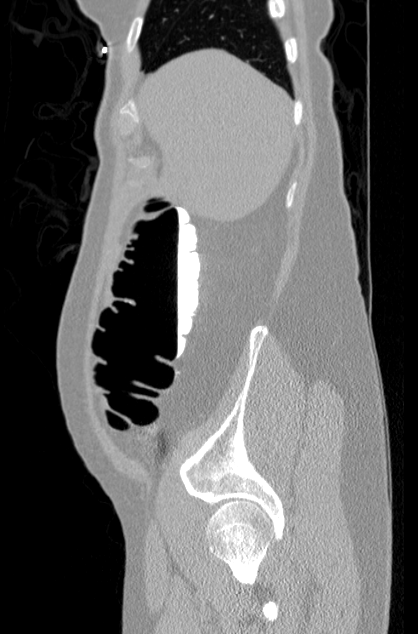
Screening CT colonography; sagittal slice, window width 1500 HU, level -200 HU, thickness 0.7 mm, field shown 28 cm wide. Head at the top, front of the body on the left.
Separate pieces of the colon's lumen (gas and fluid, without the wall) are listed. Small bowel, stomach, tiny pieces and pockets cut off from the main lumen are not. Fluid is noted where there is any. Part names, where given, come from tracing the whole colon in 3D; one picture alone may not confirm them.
Boxes give (left top right bottom), outlines (x y x y ...) and points (x y), in pixels.
Patient supine (face up): fluid settles along the posterior wall.
The plane lies 11 cm right of the midline. The open lumen of the colon shows in 3 places.
Ascending colon near the cecum at outline (176 207 187 212 195 229 197 304 178 357 153 355 178 372 168 386 130 382 157 393 128 393 156 407 154 420 139 424 109 404 110 390 95 378 96 366 108 362 92 343 96 330 106 330 100 325 105 309 117 314 116 301 136 306 131 297 115 296 112 286 114 273 123 271 120 263 135 262 125 252 135 249 127 246 139 237 137 223): 4.5 cm wide, about 20% fluid, tagged (1150 HU), up to 17 mm deep, fluid at (175 207 199 357). Cecum at (107 411 127 429): 0.7 cm wide. Ascending colon near the right colic (hepatic) flexure at (145 199 168 211): 0.6 cm wide.